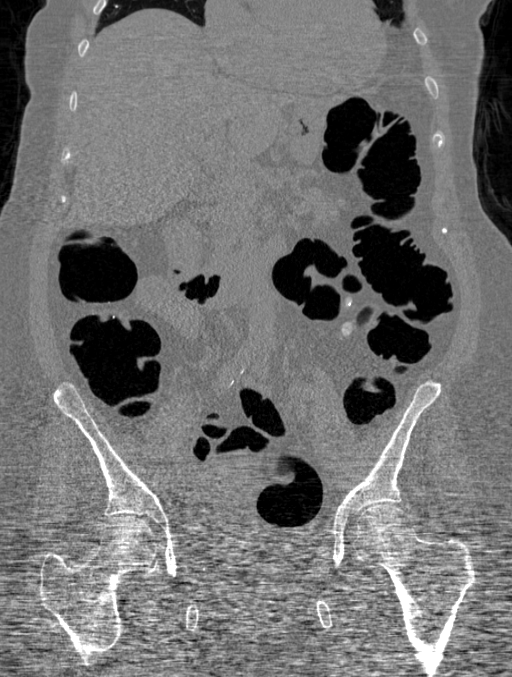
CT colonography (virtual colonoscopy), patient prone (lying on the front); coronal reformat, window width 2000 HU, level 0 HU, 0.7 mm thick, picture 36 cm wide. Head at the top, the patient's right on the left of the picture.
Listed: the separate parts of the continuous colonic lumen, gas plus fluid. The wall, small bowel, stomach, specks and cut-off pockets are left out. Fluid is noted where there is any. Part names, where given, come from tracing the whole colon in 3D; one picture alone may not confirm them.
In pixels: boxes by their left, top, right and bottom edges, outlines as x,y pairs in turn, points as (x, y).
13 separate pieces of colon lumen.
| Part | Side | Place | Width | Content |
| --- | --- | --- | --- | --- |
| hepatic flexure | on the patient's right | (l=59, t=238, r=136, b=302) | 3.9 cm | gas |
| ascending colon near the cecum | on the patient's right | (l=70, t=315, r=160, b=404) | 3.9 cm | gas |
| cecum-ascending junction | on the patient's right | (l=120, t=401, r=149, b=415) | 0.9 cm | gas |
| sigmoid colon | near the midline | outline (289,457,296,458,296,462,303,462,313,469,320,481,322,493,319,505,314,506,319,507,317,512,309,513,313,517,300,525,281,526,268,522,261,516,257,501,268,486,279,484,285,488,290,483,298,482,295,481,295,469,289,463,292,464,293,460,288,459) | 2.8 cm | gas, with bright residue at its wall |
| sigmoid colon | on the patient's left | outline (305,238,312,243,315,239,320,240,346,262,332,277,320,272,313,262,306,265,302,272,304,278,310,278,310,291,317,286,328,286,339,296,337,313,331,319,308,317,303,312,304,301,298,304,284,296,274,284,275,264,289,255,297,243) | 2.3 cm | gas |
| splenic flexure | on the patient's left | (l=322, t=98, r=376, b=171) | 2.9 cm | gas |
| sigmoid colon | on the patient's left | (l=343, t=276, r=360, b=292) | 0.9 cm | gas |
| junction of the sigmoid and descending colon | on the patient's left | (l=344, t=378, r=394, b=423) | 2.2 cm | gas |
| transverse colon | on the patient's left | (l=352, t=217, r=371, b=227) | 0.7 cm | gas |
| transverse colon | on the patient's left | outline (371,226,392,234,408,232,398,244,402,246,412,239,409,246,424,254,421,265,436,266,446,273,444,283,449,284,451,293,446,302,451,305,450,310,425,321,411,319,404,311,417,310,412,300,395,305,372,287,359,264,363,256,353,252,353,247,361,242,360,238,354,239,355,232) | 3.7 cm | gas |
| descending colon running into the splenic flexure | on the patient's left | outline (401,118,397,124,406,121,409,127,406,133,415,141,414,153,407,159,415,160,420,178,416,190,408,195,413,198,411,207,397,217,388,218,373,211,372,205,386,200,383,197,375,199,364,190,358,170,365,168,362,162,372,145) | 3.4 cm | gas |
| sigmoid colon | on the patient's left | (l=368, t=313, r=430, b=362) | 2.5 cm | gas |
| splenic flexure | on the patient's left | (l=383, t=112, r=397, b=125) | 0.7 cm | gas |